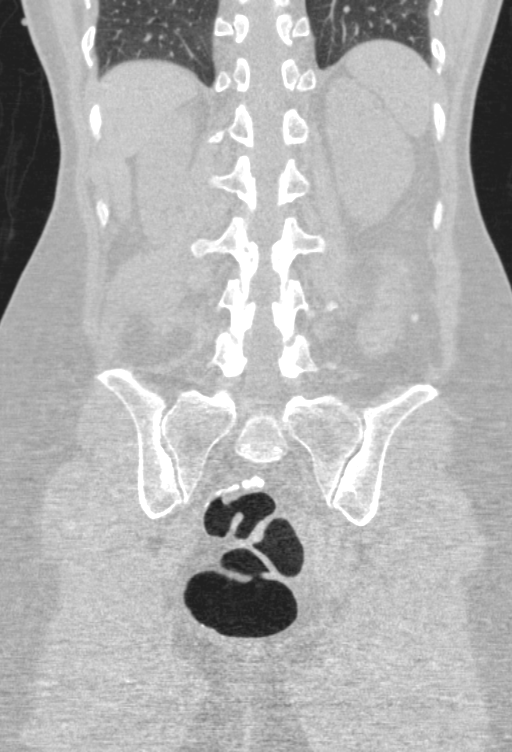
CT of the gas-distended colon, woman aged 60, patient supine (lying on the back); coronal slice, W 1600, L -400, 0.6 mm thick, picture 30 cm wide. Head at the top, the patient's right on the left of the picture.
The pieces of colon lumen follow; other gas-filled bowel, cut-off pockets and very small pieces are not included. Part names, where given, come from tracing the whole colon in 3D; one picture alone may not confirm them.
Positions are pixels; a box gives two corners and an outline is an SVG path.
3 separate pieces of colon lumen.
1. Rectosigmoid region, near the midline: outline M235 551H247L257 557L267 570L258 572V577L275 581L291 593L295 617L284 628L262 636L227 635L197 620L192 613L185 593L195 575L214 573L239 584L256 576L255 572L243 573L224 565V555Z; 3.2 cm wide; gas only.
2. Sigmoid colon, near the midline: outline M256 493H263L271 499L273 509L268 514L259 515L258 517L261 518L254 522L245 536L236 535L239 533V526L245 517L240 510L235 511L231 517L228 516L229 521L223 536L209 533L211 529L207 528L205 522L207 520L206 514L213 501L220 500L224 507L230 508L234 501H238L248 494Z; 1.4 cm wide; gas-filled, no fluid.
3. Rectosigmoid region, near the midline: outline M274 521L279 523L285 521L289 526L281 530L287 533L292 531L291 535L286 533L283 536L277 537V540L281 538L287 540L290 537H295L298 542L297 546L300 547L299 550L301 551H292L291 552L295 554L289 555L296 557L297 560H301L296 573L286 574L281 572L268 556V551L263 552L255 547V545H260L263 541L266 545L271 546V544L268 543L269 541L267 540L270 538L267 537L266 531L273 528L270 525Z; 1.2 cm wide; filled with gas.